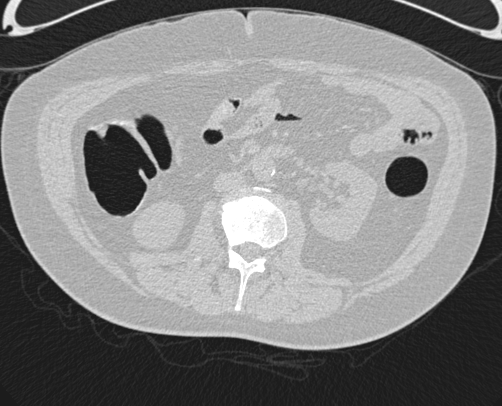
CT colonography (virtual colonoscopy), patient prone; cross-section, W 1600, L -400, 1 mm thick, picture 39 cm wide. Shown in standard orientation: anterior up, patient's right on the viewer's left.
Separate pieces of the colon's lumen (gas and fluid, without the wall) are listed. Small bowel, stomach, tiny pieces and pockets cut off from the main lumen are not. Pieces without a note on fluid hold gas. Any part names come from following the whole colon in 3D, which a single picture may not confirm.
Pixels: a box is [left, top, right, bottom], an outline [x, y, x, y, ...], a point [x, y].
Height: about 6 cm above the iliac crests. The open lumen of the colon shows in 3 places.
1. Ascending colon, on the patient's right: [84, 126, 155, 214]; 4.1 cm wide; gas, with bright residue at its wall.
2. Ascending colon near the cecum, on the patient's right: outline [145, 116, 152, 117, 162, 126, 162, 132, 166, 137, 170, 148, 170, 161, 167, 168, 160, 167, 150, 145, 137, 128, 139, 123, 138, 120, 141, 120]; 1.7 cm wide.
3. Descending colon, on the patient's left: [386, 157, 426, 196]; 2.9 cm wide.